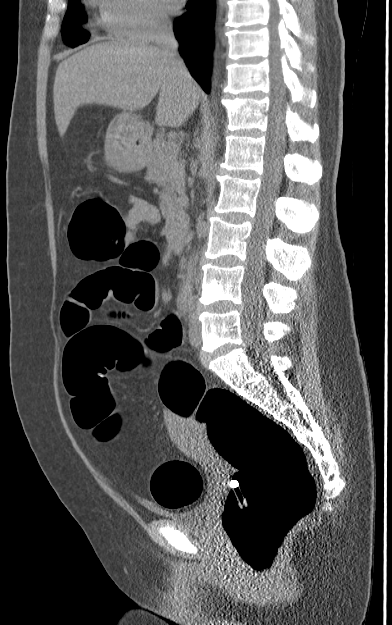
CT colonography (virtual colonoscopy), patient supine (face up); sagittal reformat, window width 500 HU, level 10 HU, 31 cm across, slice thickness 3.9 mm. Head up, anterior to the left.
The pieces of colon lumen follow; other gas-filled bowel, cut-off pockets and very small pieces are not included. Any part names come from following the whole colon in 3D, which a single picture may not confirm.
Positions are pixels; a box gives two corners and an outline is an SVG path.
The plane lies in the midline. Colon lumen: 6 pieces.
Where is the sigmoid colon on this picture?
Outline M94 327H110L125 333L136 343L140 355L131 367L119 368L117 356L111 368L103 364L104 372L95 371L97 377L106 379L113 405L108 414L90 427H82L71 406V401L80 396L69 392L64 382V352L72 338Z, 3.1 cm wide, gas-filled, no fluid; outline M112 416L116 419L117 423L115 431L109 437H99L95 433L98 426L104 421L111 418Z, 1.2 cm wide, gas-filled, no fluid; x1=151 y1=461 x2=201 y2=506, 3.5 cm wide, gas-filled, no fluid; x1=159 y1=362 x2=204 y2=414, 3.3 cm wide, no fluid.
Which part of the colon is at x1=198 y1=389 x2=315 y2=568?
Rectum near the sigmoid colon, 5.2 cm wide, gas-filled; some tagged residue lies along the wall.
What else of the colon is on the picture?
Transverse colon, x1=68 y1=200 x2=123 y2=259, 3.4 cm wide, no fluid.